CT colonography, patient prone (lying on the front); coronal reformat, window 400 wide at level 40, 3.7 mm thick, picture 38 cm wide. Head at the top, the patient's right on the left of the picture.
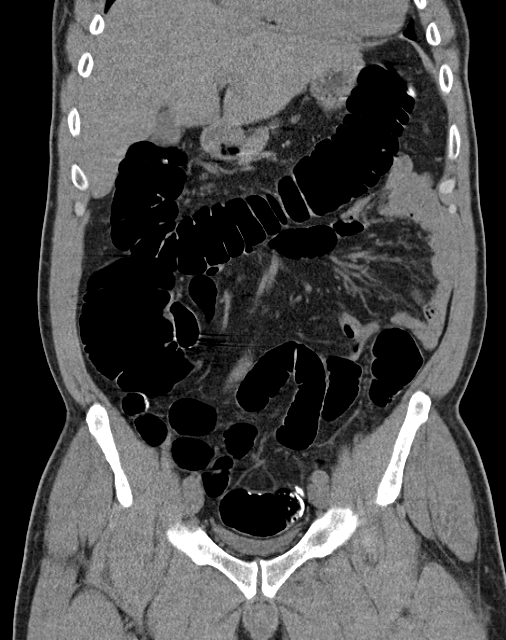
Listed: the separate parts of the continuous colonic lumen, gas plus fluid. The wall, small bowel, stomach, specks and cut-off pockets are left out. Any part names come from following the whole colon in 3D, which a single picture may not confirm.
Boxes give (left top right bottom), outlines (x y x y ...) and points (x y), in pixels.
Colon lumen: 13 pieces.
| Part | Side | Place | Width | Content |
| --- | --- | --- | --- | --- |
| cecum near the ascending colon | on the patient's right | (81 259 187 394) | 5.6 cm | gas only |
| transverse colon | on the patient's right | (112 159 183 254) | 2.7 cm | no fluid |
| transverse colon | on the patient's right | (128 142 155 158) | 1.2 cm | gas-filled, no fluid |
| transverse colon | on the patient's right | outline (235 201 242 201 264 235 249 244 250 250 247 251 245 237 233 217 231 220 242 241 242 249 230 254 221 238 227 260 209 263 207 255 202 253 203 271 186 273 179 269 178 254 174 256 174 267 160 257 167 239 173 235 176 241 180 239 177 229 184 220 189 218 194 227 196 215 204 208 213 218 215 208 224 209) | 2.3 cm | filled with gas |
| transverse colon near the hepatic flexure | on the patient's right | (168 153 183 162) | 0.6 cm | filled with gas |
| sigmoid colon | near the midline | (221 491 283 534) | 2.8 cm | gas-filled, no fluid |
| transverse colon | near the midline | outline (251 198 261 198 265 201 267 207 278 223 277 230 273 232 269 232 267 230 252 206 250 202) | 1.0 cm | filled with gas |
| transverse colon | near the midline | (271 200 283 220) | 0.4 cm | gas only |
| sigmoid colon | near the midline | (279 490 303 519) | 1.4 cm | part gas, part fluid |
| transverse colon | on the patient's left | outline (286 179 289 179 292 182 305 208 306 217 301 220 297 220 291 216 287 210 280 192 280 186) | 1.3 cm | gas only |
| splenic flexure running into the transverse colon | on the patient's left | outline (376 68 393 73 411 98 410 109 398 105 405 121 393 119 399 133 388 131 397 149 379 149 391 163 381 174 369 169 377 177 373 184 363 181 364 191 318 213 295 171 318 153 321 142 333 147 337 136 347 145 340 126 360 132 344 122 348 115 365 118 348 108 348 100 357 97 355 88 368 87 361 74) | 4.1 cm | gas, with bright residue at its wall |
| junction of the sigmoid and descending colon | on the patient's left | outline (374 382 378 382 384 388 395 388 396 391 389 392 387 390 383 392 381 394 385 396 386 401 384 403 378 403 372 397 371 392 374 386) | 0.8 cm | no fluid |
| junction of the sigmoid and descending colon | on the patient's left | (373 330 421 384) | 2.9 cm | gas-filled, no fluid |